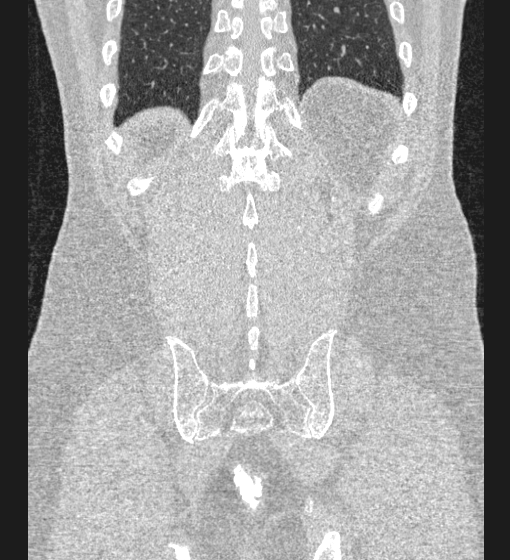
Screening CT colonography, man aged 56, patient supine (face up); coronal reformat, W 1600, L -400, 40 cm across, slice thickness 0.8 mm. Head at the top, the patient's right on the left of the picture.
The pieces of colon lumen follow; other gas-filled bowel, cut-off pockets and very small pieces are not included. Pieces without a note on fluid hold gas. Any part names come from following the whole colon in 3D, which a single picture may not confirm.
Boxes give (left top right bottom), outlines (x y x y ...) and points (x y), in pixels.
Colon lumen: one piece.
| Part | Side | Place | Width | Content |
| --- | --- | --- | --- | --- |
| rectum | near the midline | outline (237 465 241 465 243 470 253 480 256 477 260 478 260 485 262 488 261 495 255 498 258 501 258 504 254 508 252 508 240 495 239 488 234 479 236 475 234 468) | 1.6 cm | fluid-filled, almost no gas, tagged (1090 HU) |